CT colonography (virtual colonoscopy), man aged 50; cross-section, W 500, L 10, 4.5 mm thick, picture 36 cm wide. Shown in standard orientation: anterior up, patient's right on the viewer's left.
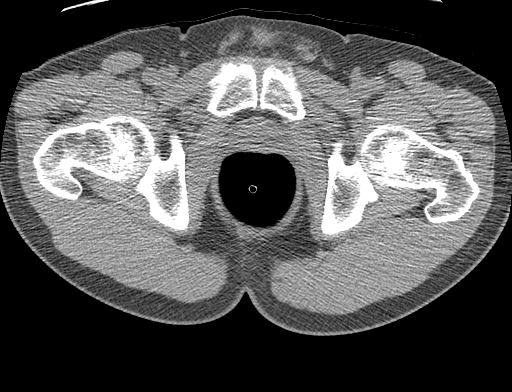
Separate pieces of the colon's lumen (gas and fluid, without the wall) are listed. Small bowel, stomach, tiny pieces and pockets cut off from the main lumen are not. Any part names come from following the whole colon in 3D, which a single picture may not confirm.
In pixels: boxes by their left, top, right and bottom edges, outlines as x,y pairs in turn, points as (x, y).
Patient prone (lying on the front): fluid settles along the front wall.
Level: about 18 cm below the iliac crests. One piece of colon lumen.
Rectum, near the midline, at (l=222, t=144, r=294, b=220): 4.5 cm wide, about 5% fluid, untagged (80 HU), up to 8 mm deep, fluid at (l=230, t=144, r=266, b=155).